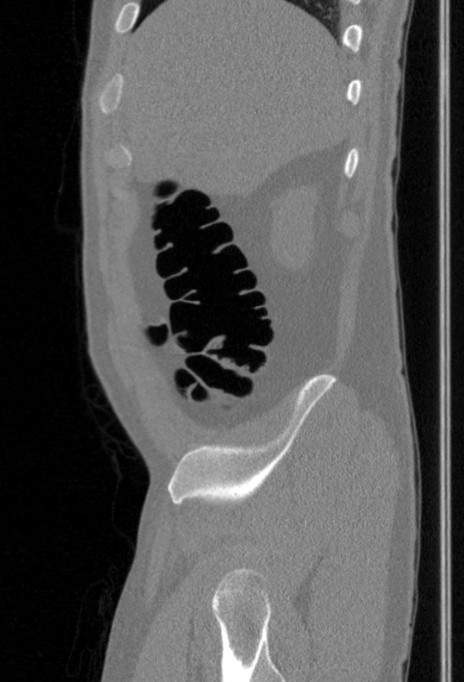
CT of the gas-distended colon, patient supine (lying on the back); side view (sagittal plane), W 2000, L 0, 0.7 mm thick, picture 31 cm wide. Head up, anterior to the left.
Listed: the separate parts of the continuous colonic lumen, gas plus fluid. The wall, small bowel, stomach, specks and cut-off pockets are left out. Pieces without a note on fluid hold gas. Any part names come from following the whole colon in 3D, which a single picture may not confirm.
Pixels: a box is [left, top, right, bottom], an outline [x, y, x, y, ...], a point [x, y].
The plane lies 10 cm right of the midline. 5 separate pieces of colon lumen.
1. Ascending colon near the right colic (hepatic) flexure: outline [186, 190, 205, 195, 204, 208, 218, 213, 200, 230, 223, 223, 231, 231, 231, 239, 210, 253, 235, 246, 246, 266, 232, 273, 247, 270, 255, 279, 253, 287, 237, 294, 263, 296, 262, 304, 251, 307, 265, 309, 259, 318, 269, 320, 272, 332, 266, 344, 247, 345, 264, 356, 252, 372, 248, 363, 208, 351, 224, 347, 225, 333, 188, 351, 178, 338, 188, 331, 172, 330, 171, 306, 201, 301, 185, 298, 196, 288, 169, 297, 166, 281, 189, 269, 158, 272, 158, 255, 174, 244, 158, 248, 155, 238, 162, 229, 153, 225, 157, 207, 171, 205]; 3.1 cm wide.
2. Right colic (hepatic) flexure running into the ascending colon: [159, 183, 173, 195]; 0.8 cm wide.
3. Ascending colon near the cecum: [176, 370, 194, 387]; 0.9 cm wide.
4. Ascending colon: outline [199, 355, 209, 358, 224, 370, 233, 371, 237, 377, 247, 378, 250, 381, 249, 391, 239, 395, 225, 391, 221, 387, 208, 385, 186, 362, 188, 357]; 1.4 cm wide.
5. Cecum-ascending junction: [192, 384, 205, 399]; 0.8 cm wide.